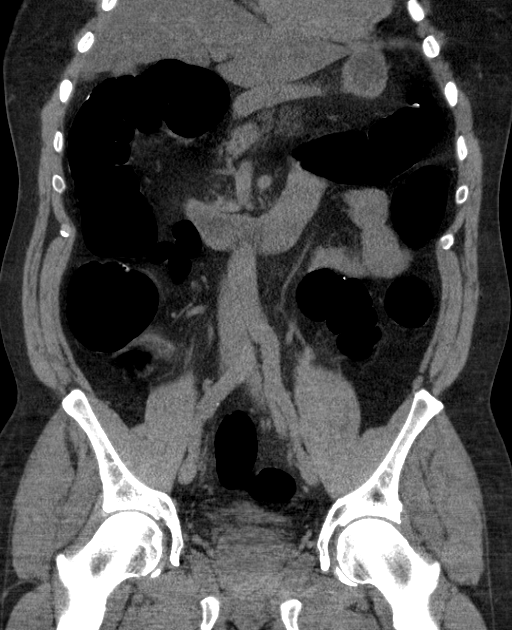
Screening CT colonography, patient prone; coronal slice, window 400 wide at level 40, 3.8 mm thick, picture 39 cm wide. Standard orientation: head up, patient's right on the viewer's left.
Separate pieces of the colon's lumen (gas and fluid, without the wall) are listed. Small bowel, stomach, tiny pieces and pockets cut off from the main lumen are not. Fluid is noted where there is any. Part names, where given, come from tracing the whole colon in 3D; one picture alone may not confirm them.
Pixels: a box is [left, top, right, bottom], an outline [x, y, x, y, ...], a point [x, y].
The open lumen of the colon shows in 9 places.
1. Colonic loop, on the patient's right: [69, 263, 156, 349]; 5.1 cm wide.
2. Colonic loop, on the patient's right: outline [168, 60, 207, 71, 220, 79, 227, 94, 225, 109, 211, 126, 193, 135, 179, 133, 168, 124, 173, 105, 170, 97, 164, 99, 162, 114, 156, 114, 157, 121, 150, 128, 141, 129, 124, 116, 119, 118, 132, 132, 127, 140, 112, 138, 114, 145, 128, 149, 125, 160, 112, 166, 131, 172, 137, 192, 152, 217, 155, 239, 147, 250, 135, 254, 97, 253, 87, 244, 79, 180, 73, 174, 70, 160, 70, 137, 76, 118, 94, 91, 104, 88, 106, 81, 119, 83, 123, 78, 139, 78, 147, 91, 143, 76]; 5.0 cm wide.
3. Colonic loop, near the midline: [216, 415, 255, 484]; 2.9 cm wide.
4. Colonic loop, near the midline: [250, 470, 291, 498]; 2.0 cm wide.
5. Colonic loop, on the patient's left: outline [319, 271, 328, 271, 345, 283, 355, 280, 366, 291, 370, 301, 368, 307, 375, 319, 369, 328, 376, 330, 377, 337, 357, 355, 341, 344, 342, 330, 333, 330, 327, 317, 318, 319, 311, 315, 301, 302, 300, 290, 305, 279]; 3.4 cm wide.
6. Colonic loop, on the patient's left: outline [427, 104, 439, 119, 436, 136, 413, 163, 384, 181, 341, 181, 305, 162, 306, 151, 326, 138, 361, 134, 368, 142, 371, 130, 381, 120, 403, 110, 421, 110]; 3.9 cm wide.
7. Colonic loop, on the patient's left: [387, 279, 430, 325]; 2.9 cm wide.
8. Colonic loop, on the patient's left: [393, 168, 445, 241]; 3.6 cm wide.
9. Colonic loop, on the patient's left: [412, 93, 428, 103]; 0.7 cm wide.